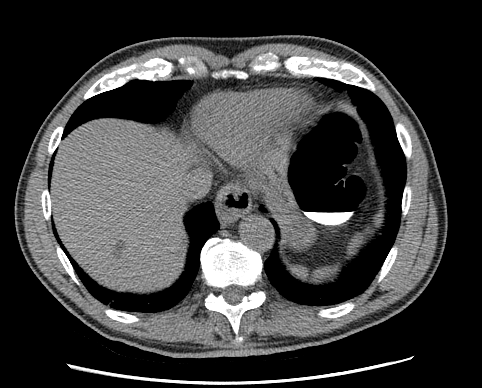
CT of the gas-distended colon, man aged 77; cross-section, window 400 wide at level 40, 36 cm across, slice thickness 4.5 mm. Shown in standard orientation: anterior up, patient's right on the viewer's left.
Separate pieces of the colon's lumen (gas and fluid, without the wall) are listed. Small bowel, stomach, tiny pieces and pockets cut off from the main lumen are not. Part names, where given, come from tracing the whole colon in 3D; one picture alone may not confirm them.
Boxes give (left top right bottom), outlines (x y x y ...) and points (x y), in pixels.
The fluid lies against the back wall of the bowel, so the patient is supine (face up).
The slice lies about 16 cm above the iliac crests. One piece of colon lumen.
1. Left colic (splenic) flexure running into the transverse colon, on the patient's left: (290 116 363 224); 3.3 cm wide; 10% of it is fluid, contrast-tagged, about 1080 HU, up to 11 mm deep, fluid at (304 210 351 224).